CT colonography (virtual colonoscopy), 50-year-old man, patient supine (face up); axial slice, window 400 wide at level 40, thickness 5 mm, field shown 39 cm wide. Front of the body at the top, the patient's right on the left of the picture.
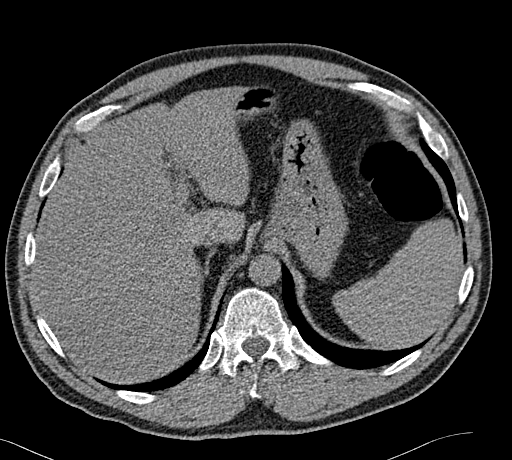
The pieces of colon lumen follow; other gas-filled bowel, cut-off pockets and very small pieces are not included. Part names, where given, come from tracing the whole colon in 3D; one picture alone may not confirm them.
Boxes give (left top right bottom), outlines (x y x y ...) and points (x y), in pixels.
The slice lies about 17 cm above the iliac crests. Colon lumen: one piece.
1. Splenic flexure, on the patient's left: (364 144 440 218); 4.1 cm wide; gas-filled, no fluid.